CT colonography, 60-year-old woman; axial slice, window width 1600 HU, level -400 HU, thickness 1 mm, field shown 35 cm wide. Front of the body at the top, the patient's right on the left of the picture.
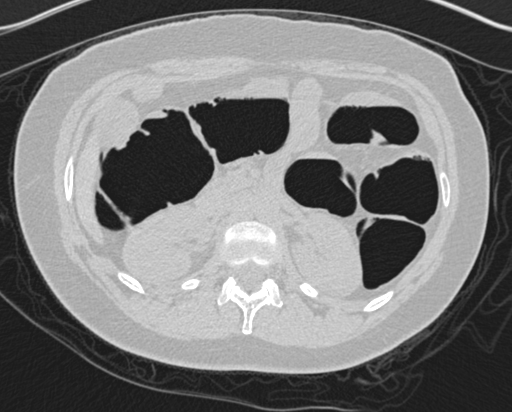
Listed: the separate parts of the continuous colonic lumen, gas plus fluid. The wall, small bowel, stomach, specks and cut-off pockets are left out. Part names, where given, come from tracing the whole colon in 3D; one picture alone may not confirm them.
Pixels: a box is [left, top, right, bottom], an outline [x, y, x, y, ...], a point [x, y].
Position: prone (face down), as the fluid layers on the anterior side.
Level: about 12 cm above the top of the iliac crests. The open lumen of the colon shows in 7 places.
Loop of colon, on the patient's right, at outline [97, 192, 117, 215, 119, 220, 122, 222, 121, 228, 109, 228, 101, 224, 96, 213]: 1.2 cm wide, gas-filled, no fluid. Loop of colon, on the patient's right, at outline [169, 104, 183, 107, 191, 132, 211, 157, 213, 169, 194, 196, 176, 203, 168, 200, 166, 206, 132, 223, 132, 217, 119, 209, 101, 187, 102, 163, 111, 149, 125, 148, 137, 131, 148, 136, 151, 133, 142, 127, 143, 122, 166, 118, 163, 108]: 5.0 cm wide, a trace of fluid. Loop of colon, near the midline, at [189, 78, 288, 162]: 4.4 cm wide, about 20% fluid, untagged (30 HU), up to 16 mm deep, fluid at [220, 78, 288, 101]. Loop of colon, on the patient's left, at [285, 151, 355, 216]: 3.5 cm wide, about 10% fluid, not tagged, about 70 HU, up to 8 mm deep, fluid at [296, 151, 337, 161]. Loop of colon, on the patient's left, at [327, 91, 417, 144]: 2.8 cm wide, 20% of it is fluid, not tagged, about 40 HU, up to 12 mm deep, fluid at [341, 91, 400, 108]. Loop of colon, on the patient's left, at [360, 158, 437, 223]: 3.8 cm wide, no fluid. Loop of colon, on the patient's left, at [360, 218, 424, 288]: 3.6 cm wide, gas only.